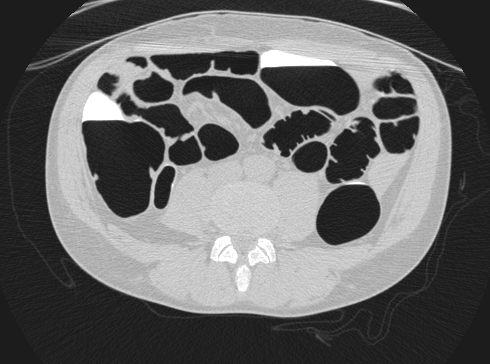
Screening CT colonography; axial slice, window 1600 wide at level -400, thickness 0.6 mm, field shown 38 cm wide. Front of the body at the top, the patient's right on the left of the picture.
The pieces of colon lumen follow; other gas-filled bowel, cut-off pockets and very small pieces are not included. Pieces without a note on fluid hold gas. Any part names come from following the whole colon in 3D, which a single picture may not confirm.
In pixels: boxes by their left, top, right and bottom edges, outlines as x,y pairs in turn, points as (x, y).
Patient prone: fluid settles along the front wall.
Height: at the top of the iliac crests. Colon lumen: 4 pieces.
1. Colon, on the patient's right: outline (93,93,100,93,114,103,126,123,141,122,151,127,163,142,161,162,155,170,148,167,151,181,147,206,135,214,121,216,109,207,97,188,99,176,96,172,92,174,89,166,82,127,83,110); 4.8 cm wide; about 15% fluid, tagged bright, near 980 HU, up to 23 mm deep, fluid at (l=83, t=93, r=124, b=122).
2. Colon, near the midline: outline (203,76,253,81,265,95,269,117,260,125,253,127,236,110,223,102,214,89,211,91,211,97,198,90,183,93,188,81); 2.6 cm wide.
3. Colon, on the patient's left: (l=261, t=51, r=358, b=114); 3.8 cm wide; fluid fills about 20%, tagged bright, near 940 HU, up to 14 mm deep, fluid at (l=261, t=51, r=336, b=68).
4. Colon, on the patient's left: (l=317, t=185, r=379, b=244); 4.1 cm wide; gas-filled; some tagged residue lies along the wall.